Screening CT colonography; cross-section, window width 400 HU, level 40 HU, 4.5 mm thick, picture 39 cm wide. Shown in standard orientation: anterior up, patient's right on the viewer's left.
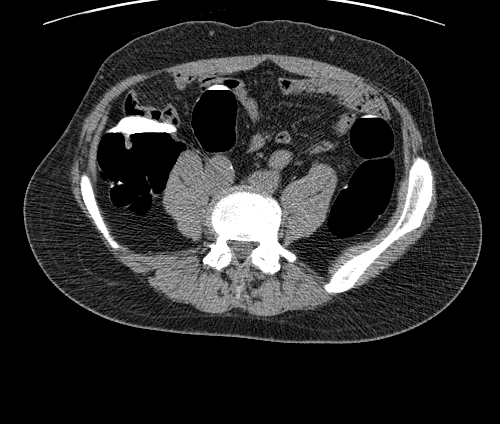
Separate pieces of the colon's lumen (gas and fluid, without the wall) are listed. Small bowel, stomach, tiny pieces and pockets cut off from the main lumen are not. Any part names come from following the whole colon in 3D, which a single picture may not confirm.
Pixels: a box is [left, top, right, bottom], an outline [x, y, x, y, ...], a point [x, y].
The fluid lies against the front wall of the bowel, so the patient is prone (lying on the front).
Level: about 2 cm below the top of the iliac crests. 6 separate pieces of colon lumen.
1. Cecum near the ascending colon, on the patient's right: outline [131, 117, 167, 125, 171, 134, 168, 137, 173, 143, 184, 145, 167, 172, 161, 191, 154, 191, 146, 173, 142, 174, 142, 179, 148, 191, 142, 192, 126, 181, 110, 176, 99, 163, 103, 138, 122, 120, 122, 124, 128, 126]; 4.2 cm wide; fluid fills about 20%, contrast-tagged, about 740 HU, up to 16 mm deep, fluid at [108, 117, 171, 136].
2. Cecum-ascending junction, on the patient's right: [111, 188, 137, 204]; 1.4 cm wide; filled with gas.
3. Cecum near the ascending colon, on the patient's right: [133, 197, 147, 208]; 0.6 cm wide; gas-filled, no fluid.
4. Sigmoid colon, near the midline: [193, 85, 235, 150]; 3.2 cm wide; fluid fills about 5%, contrast-tagged, about 1310 HU, up to 5 mm deep, fluid at [208, 85, 227, 90].
5. Sigmoid-descending junction, on the patient's left: outline [386, 160, 392, 166, 393, 176, 382, 211, 377, 212, 375, 217, 372, 215, 371, 222, 361, 230, 346, 235, 335, 232, 330, 226, 330, 217, 339, 195, 351, 188, 350, 181, 363, 164]; 3.1 cm wide; gas only.
6. Sigmoid colon, on the patient's left: [351, 119, 392, 156]; 2.9 cm wide; gas only.